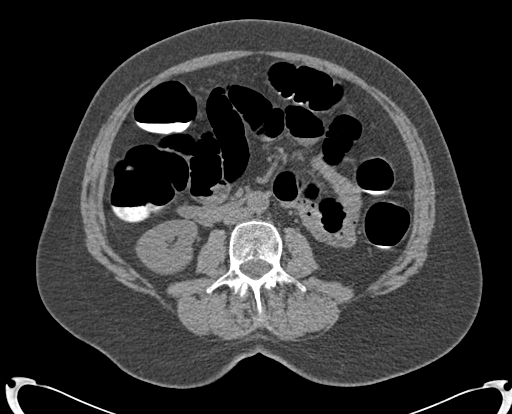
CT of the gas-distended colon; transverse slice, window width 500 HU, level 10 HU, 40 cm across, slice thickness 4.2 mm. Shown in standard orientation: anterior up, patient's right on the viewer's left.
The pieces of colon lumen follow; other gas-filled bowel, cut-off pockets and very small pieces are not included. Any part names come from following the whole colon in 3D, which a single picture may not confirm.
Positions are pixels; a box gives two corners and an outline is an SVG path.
Patient supine (face up): fluid settles along the posterior wall.
Height: about 5 cm above the top of the iliac crests. The open lumen of the colon shows in 5 places.
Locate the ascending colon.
On the patient's right, outline M138 147H151L181 158L187 175L185 185L178 189L168 171L166 179L171 197L163 203L144 199L145 216L139 220H128L115 212L112 195L118 166L123 164L121 175L137 168L127 155Z, 2.8 cm wide, fluid fills about 10%, contrast-tagged, about 270 HU, up to 13 mm deep, fluid at x1=113 y1=204 x2=146 y2=220.
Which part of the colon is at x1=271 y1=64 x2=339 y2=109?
Transverse colon, 2.4 cm wide, no fluid.
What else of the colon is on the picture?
Transverse colon, on the patient's right, x1=135 y1=82 x2=194 y2=132, 3.6 cm wide, about 20% fluid, tagged bright, near 800 HU, up to 9 mm deep, fluid at x1=138 y1=121 x2=188 y2=132.
Transverse colon, on the patient's left, x1=358 y1=159 x2=392 y2=194, 2.5 cm wide, about 10% fluid, tagged (460 HU), up to 5 mm deep, fluid at x1=365 y1=189 x2=384 y2=194.
Descending colon, on the patient's left, x1=366 y1=203 x2=408 y2=244, 3.1 cm wide, gas-filled, no fluid.
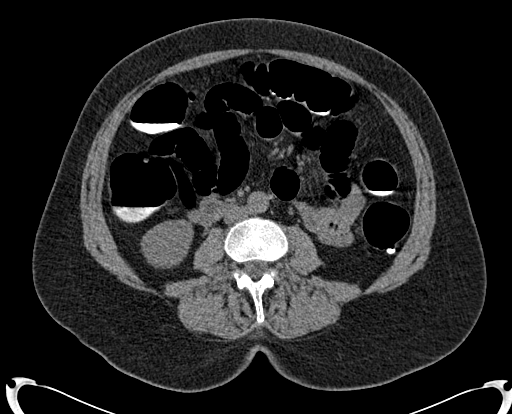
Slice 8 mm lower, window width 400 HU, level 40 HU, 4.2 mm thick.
Colon lumen: 5 pieces.
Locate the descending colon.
On the patient's left, x1=364 y1=204 x2=407 y2=247, 3.0 cm wide, gas only.
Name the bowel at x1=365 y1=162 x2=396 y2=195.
Transverse colon, 2.2 cm wide, fluid fills about 15%, tagged (520 HU), up to 5 mm deep, fluid at x1=371 y1=189 x2=391 y2=195.
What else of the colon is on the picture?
Ascending colon, on the patient's right, x1=111 y1=155 x2=174 y2=219, 3.3 cm wide, fluid fills about 15%, about 180 HU, up to 12 mm deep, fluid at x1=115 y1=204 x2=158 y2=219.
Transverse colon, on the patient's right, x1=133 y1=84 x2=185 y2=132, 3.2 cm wide, 20% of it is fluid, tagged bright, near 770 HU, up to 9 mm deep, fluid at x1=134 y1=121 x2=177 y2=132.
Transverse colon, on the patient's left, outline M279 60L312 68L327 74L331 79L342 81L349 88L346 95L348 104L333 113L334 108L330 105L324 110L312 109L308 101L298 99L294 91L282 96L269 86L265 93L261 92L247 77L245 67L252 66L253 77L258 68L263 66L268 75L271 63Z, 2.6 cm wide, gas, with bright residue at its wall.
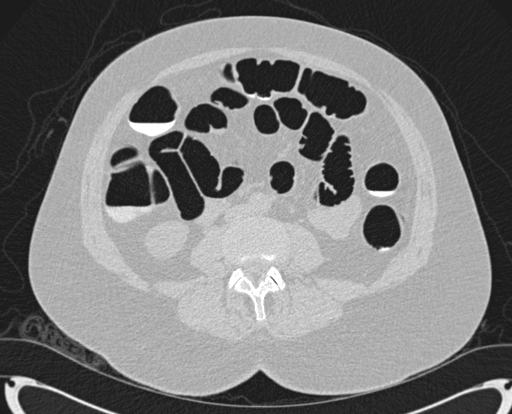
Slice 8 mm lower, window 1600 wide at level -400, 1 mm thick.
9 separate pieces of colon lumen.
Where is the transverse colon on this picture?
On the patient's right, x1=130 y1=86 x2=176 y2=135, 3.1 cm wide, 25% of it is fluid, contrast-tagged, about 790 HU, up to 12 mm deep, fluid at x1=130 y1=121 x2=172 y2=135; near the midline, x1=224 y1=65 x2=232 y2=79, 0.6 cm wide, gas-filled, no fluid; near the midline, x1=237 y1=59 x2=298 y2=96, 2.2 cm wide, gas, with bright residue at its wall; on the patient's left, outline M305 69L310 70L311 77L315 72H320L346 81L349 88L352 87L363 95L365 99L363 109L342 118L336 116L335 112L327 114L326 105H315L304 92L302 93L298 89Z, 2.4 cm wide, gas only; on the patient's left, x1=365 y1=164 x2=397 y2=196, 2.4 cm wide, about 15% fluid, tagged bright, near 700 HU, up to 5 mm deep, fluid at x1=369 y1=190 x2=392 y2=196.
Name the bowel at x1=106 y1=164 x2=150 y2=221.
Ascending colon, 3.2 cm wide, 25% of it is fluid, near 190 HU, up to 13 mm deep, fluid at x1=106 y1=205 x2=150 y2=221.
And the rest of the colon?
Ascending colon, on the patient's right, outline M125 148L133 149L136 153L133 156L123 159L112 165L111 160L113 155Z, 0.8 cm wide, gas only.
Ascending colon, on the patient's right, x1=153 y1=171 x2=168 y2=202, 1.0 cm wide, filled with gas.
Descending colon, on the patient's left, x1=364 y1=206 x2=399 y2=248, 2.7 cm wide, gas-filled, no fluid.